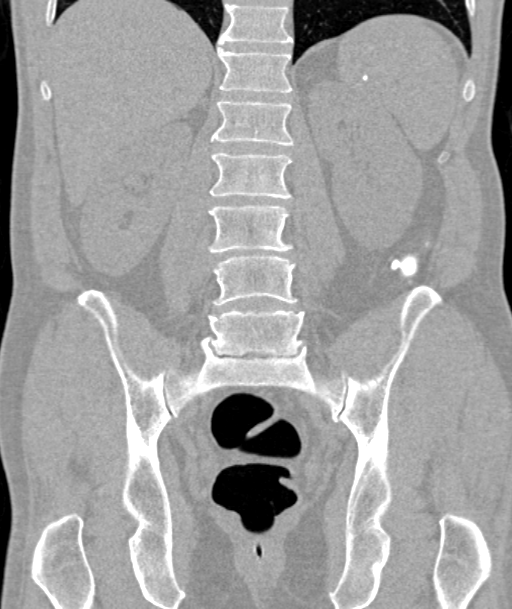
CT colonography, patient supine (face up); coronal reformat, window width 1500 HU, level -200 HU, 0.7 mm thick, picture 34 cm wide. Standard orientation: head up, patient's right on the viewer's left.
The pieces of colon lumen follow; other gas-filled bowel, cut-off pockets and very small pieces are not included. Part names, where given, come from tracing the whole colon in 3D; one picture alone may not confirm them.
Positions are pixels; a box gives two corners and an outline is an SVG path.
The open lumen of the colon shows in 2 places.
1. Rectum near the sigmoid colon, near the midline: outline M239 393L263 399L272 409L269 417L246 431L244 438L251 439L276 422L285 421L291 425L299 440V450L295 455H260L243 450L239 445L223 447L219 444L212 432L214 410L229 396Z; 2.5 cm wide; no fluid.
2. Rectum, near the midline: x1=213 y1=465 x2=296 y2=531; 3.4 cm wide; gas only.